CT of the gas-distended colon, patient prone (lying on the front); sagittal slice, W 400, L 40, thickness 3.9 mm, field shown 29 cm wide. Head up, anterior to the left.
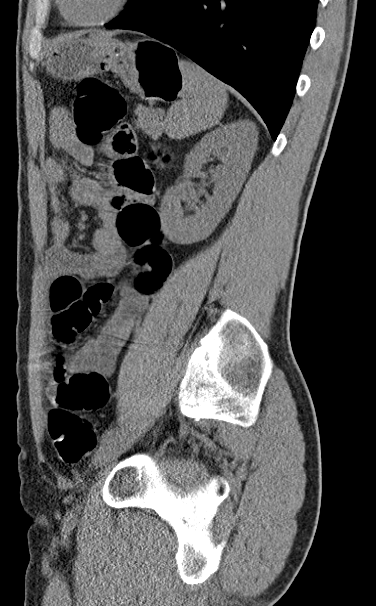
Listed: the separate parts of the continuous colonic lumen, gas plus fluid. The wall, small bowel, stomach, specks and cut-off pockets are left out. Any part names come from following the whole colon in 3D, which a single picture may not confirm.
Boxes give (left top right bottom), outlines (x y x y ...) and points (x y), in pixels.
The plane lies 6 cm left of the midline. 3 separate pieces of colon lumen.
| Part | Place | Width | Content |
| --- | --- | --- | --- |
| sigmoid colon | outline (53 412 60 412 71 416 75 418 86 431 92 431 93 435 86 435 86 443 83 451 73 453 72 455 61 455 56 443 63 441 72 430 68 428 53 437 49 427 50 415) | 1.6 cm | no fluid |
| transverse colon near the splenic flexure | (75 81 124 129) | 2.4 cm | filled with gas |
| transverse colon | (78 130 97 142) | 0.8 cm | gas only |